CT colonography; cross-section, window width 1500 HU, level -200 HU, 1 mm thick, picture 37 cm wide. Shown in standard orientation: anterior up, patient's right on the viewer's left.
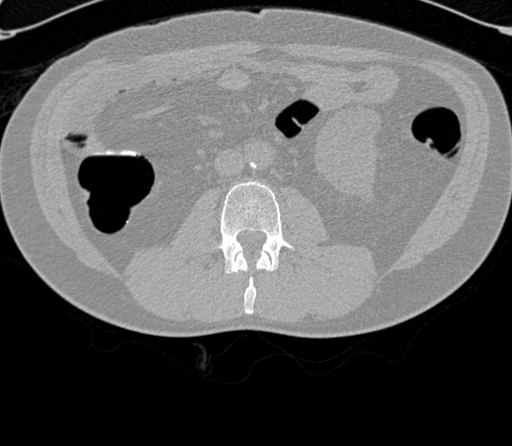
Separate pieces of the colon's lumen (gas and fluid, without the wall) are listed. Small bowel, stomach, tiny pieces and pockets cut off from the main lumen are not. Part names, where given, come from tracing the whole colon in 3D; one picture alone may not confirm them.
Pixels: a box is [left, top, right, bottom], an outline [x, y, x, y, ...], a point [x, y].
Patient prone: fluid settles along the front wall.
Height: about 5 cm above the iliac crests. Colon lumen: 2 pieces.
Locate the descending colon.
On the patient's left, [412, 108, 459, 153], 2.4 cm wide, no fluid.
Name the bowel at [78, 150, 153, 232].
Ascending colon near the cecum, 4.2 cm wide, fluid fills about 5%, contrast-tagged, about 280 HU, up to 6 mm deep, fluid at [91, 150, 137, 157].